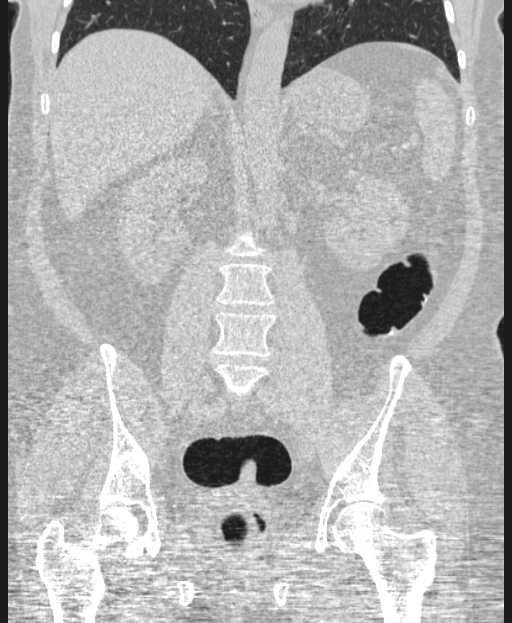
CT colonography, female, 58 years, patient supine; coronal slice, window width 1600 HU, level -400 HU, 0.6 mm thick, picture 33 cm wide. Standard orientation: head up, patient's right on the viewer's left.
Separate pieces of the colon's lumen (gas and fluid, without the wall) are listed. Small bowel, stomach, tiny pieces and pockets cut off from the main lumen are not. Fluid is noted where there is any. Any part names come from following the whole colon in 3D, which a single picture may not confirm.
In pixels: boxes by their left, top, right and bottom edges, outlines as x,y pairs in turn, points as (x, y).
Colon lumen: 3 pieces.
1. Colonic loop, near the midline: (l=184, t=435, r=290, b=486); 3.0 cm wide.
2. Rectum, near the midline: (l=222, t=517, r=245, b=539); 1.2 cm wide.
3. Colonic loop, on the patient's left: outline (411,255,426,262,431,280,428,293,423,291,421,294,420,309,399,328,391,325,387,332,366,332,359,320,362,300,369,292,381,293,378,280,390,266,401,263,405,268,410,268,412,264,408,259); 2.7 cm wide.